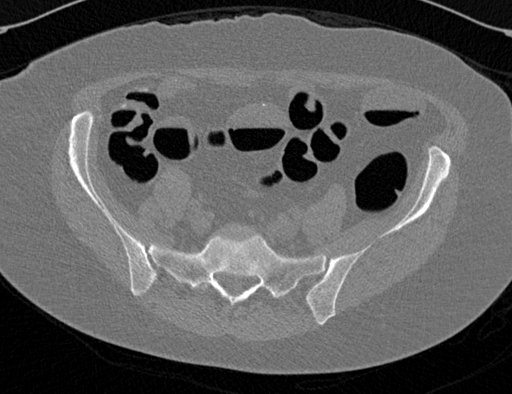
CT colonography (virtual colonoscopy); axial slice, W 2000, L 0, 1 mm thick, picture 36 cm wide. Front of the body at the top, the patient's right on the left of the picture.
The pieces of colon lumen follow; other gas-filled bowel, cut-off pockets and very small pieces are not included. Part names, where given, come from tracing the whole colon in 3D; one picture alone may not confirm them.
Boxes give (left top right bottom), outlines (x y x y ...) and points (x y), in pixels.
Patient prone: fluid settles along the front wall.
Height: about 4 cm below the top of the iliac crests. The open lumen of the colon shows in 5 places.
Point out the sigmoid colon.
On the patient's right, (154 117 194 158), 2.4 cm wide, 30% of it is fluid, not tagged, about 30 HU, fluid at (160 117 194 140); near the midline, (209 133 223 143), 0.7 cm wide, no fluid; near the midline, (229 102 283 150), 3.2 cm wide, 55% of it is fluid, untagged (40 HU), up to 20 mm deep, fluid at (231 102 283 130); on the patient's left, (362 84 414 125), 2.7 cm wide, about 70% fluid, not tagged, about 30 HU, up to 21 mm deep, fluid at (362 84 414 113).
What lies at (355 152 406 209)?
Sigmoid-descending junction, 2.7 cm wide, filled with gas.